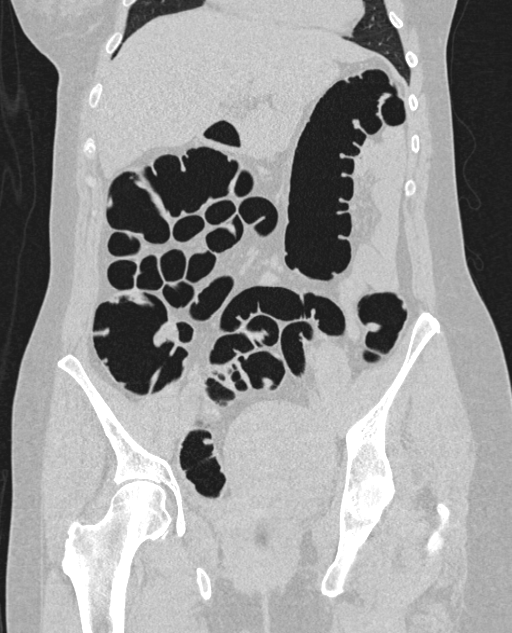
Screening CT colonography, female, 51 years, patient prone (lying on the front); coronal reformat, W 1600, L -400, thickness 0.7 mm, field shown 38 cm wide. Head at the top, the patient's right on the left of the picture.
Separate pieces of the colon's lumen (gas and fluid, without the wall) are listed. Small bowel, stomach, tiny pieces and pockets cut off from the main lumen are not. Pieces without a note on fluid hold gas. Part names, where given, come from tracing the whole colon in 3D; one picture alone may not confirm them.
Boxes give (left top right bottom), outlines (x y x y ...) and points (x y), in pixels.
11 separate pieces of colon lumen.
1. Cecum, on the patient's right: outline (144 293 159 300 166 312 166 320 152 335 153 345 172 343 169 357 178 347 187 354 176 378 153 390 160 366 150 376 147 392 141 394 127 388 126 382 116 380 106 365 108 358 100 358 94 338 104 338 110 328 94 330 94 321 99 305 118 304 123 297 137 305 153 306); 3.7 cm wide.
2. Transverse colon, on the patient's right: outline (124 173 134 174 133 182 147 192 158 215 167 223 169 234 164 242 150 242 142 232 117 229 108 221 107 210 114 203 109 193 111 185); 3.0 cm wide.
3. Transverse colon, on the patient's right: outline (199 148 220 152 228 162 236 162 236 170 227 184 226 194 209 195 197 209 181 209 177 216 172 216 146 177 145 169 150 167 156 176 156 160 172 155 177 157 179 169 184 173 186 167 182 157 187 159 189 150); 3.4 cm wide.
4. Sigmoid colon, on the patient's right: outline (199 430 208 432 210 435 210 437 204 437 201 440 202 443 212 446 210 454 204 458 206 460 214 458 219 466 218 470 224 478 216 496 200 493 196 489 196 485 187 477 188 470 181 465 180 456 184 441 191 431); 2.1 cm wide.
5. Sigmoid colon, on the patient's right: outline (208 379 212 379 222 387 231 391 232 398 213 399 210 396 208 390); 1.1 cm wide.
6. Sigmoid colon, near the midline: (232 371 246 389); 0.7 cm wide.
7. Transverse colon, near the midline: (235 171 252 195); 1.2 cm wide.
8. Sigmoid colon, near the midline: outline (259 352 268 353 281 362 284 372 278 384 275 384 268 376 262 376 260 379 262 384 260 387 257 388 252 385 250 377 242 367 239 357 241 356 246 360 250 355); 1.8 cm wide.
9. Left colic (splenic) flexure running into the transverse colon, on the patient's left: outline (367 70 386 75 402 101 404 119 386 122 382 106 392 94 382 92 374 113 381 124 374 133 351 120 365 137 361 145 351 142 357 154 338 153 353 162 350 174 340 173 352 180 352 194 348 200 338 197 347 208 335 211 350 218 348 235 336 236 347 240 350 257 330 278 311 277 285 260 295 151 329 88 362 79); 3.9 cm wide.
10. Sigmoid-descending junction, on the patient's left: (358 293 406 352); 2.3 cm wide.
11. Sigmoid-descending junction, on the patient's left: (364 352 377 360); 0.6 cm wide.